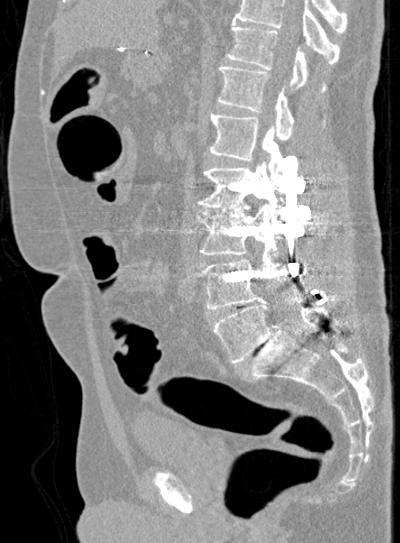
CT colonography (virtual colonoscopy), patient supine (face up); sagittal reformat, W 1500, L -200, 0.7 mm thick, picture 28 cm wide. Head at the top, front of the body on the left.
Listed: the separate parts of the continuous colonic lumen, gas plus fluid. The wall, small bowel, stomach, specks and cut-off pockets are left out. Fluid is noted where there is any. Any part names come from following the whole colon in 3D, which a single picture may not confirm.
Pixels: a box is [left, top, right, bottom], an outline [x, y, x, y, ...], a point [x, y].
The plane lies in the midline. 5 separate pieces of colon lumen.
| Part | Place | Width |
| --- | --- | --- |
| transverse colon | [58, 116, 120, 180] | 4.0 cm |
| sigmoid colon | outline [118, 321, 149, 330, 157, 340, 155, 348, 160, 352, 160, 356, 153, 363, 142, 385, 146, 388, 142, 393, 138, 393, 125, 382, 114, 359, 117, 352, 126, 356, 129, 351, 129, 346, 125, 342, 127, 334, 124, 333, 116, 338, 117, 331, 112, 324] | 2.2 cm |
| sigmoid colon near the rectum | outline [185, 377, 225, 385, 250, 402, 279, 409, 288, 416, 268, 432, 260, 434, 197, 423, 163, 401, 160, 387, 172, 379] | 3.1 cm |
| rectum | outline [254, 450, 313, 459, 319, 465, 314, 478, 285, 487, 249, 517, 244, 517, 231, 512, 225, 495, 235, 462, 241, 455] | 3.7 cm |
| rectum | outline [304, 416, 314, 418, 329, 433, 332, 442, 329, 448, 324, 451, 314, 451, 300, 446, 297, 443, 282, 439, 282, 436, 291, 429, 294, 421, 298, 417] | 2.1 cm |